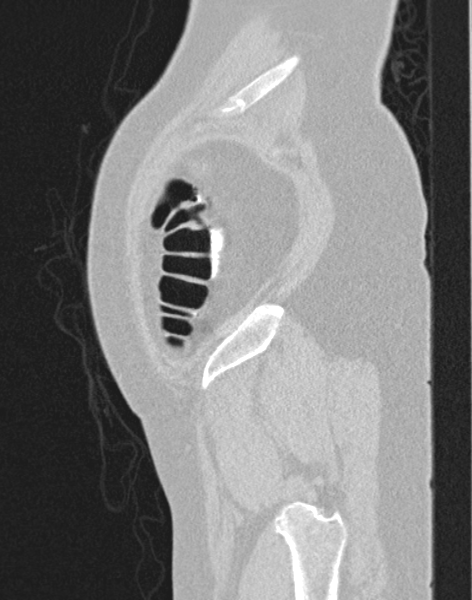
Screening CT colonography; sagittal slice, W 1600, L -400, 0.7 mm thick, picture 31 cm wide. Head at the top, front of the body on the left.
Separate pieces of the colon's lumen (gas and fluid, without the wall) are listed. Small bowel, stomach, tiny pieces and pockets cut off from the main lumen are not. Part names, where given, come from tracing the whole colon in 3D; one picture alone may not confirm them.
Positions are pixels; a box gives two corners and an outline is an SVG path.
The fluid lies against the back wall of the bowel, so the patient is supine.
The plane lies 13 cm right of the midline. 6 separate pieces of colon lumen.
Ascending colon at outline M175 180H179L180 182L190 185L194 197L197 198L198 196L199 199L196 198L195 200H192L188 198L180 200L175 206L170 207V210L164 218L162 224L158 227L154 226L152 221L154 212L162 202L168 199L167 189L170 183L174 182Z: 1.3 cm wide, gas-filled, no fluid. Ascending colon at x1=159 y1=276 x2=206 y2=308: 1.6 cm wide, filled with gas. Ascending colon at x1=163 y1=255 x2=218 y2=279: 1.4 cm wide, about 15% fluid, contrast-tagged, about 560 HU, up to 7 mm deep, fluid at x1=209 y1=258 x2=218 y2=278. Upper cecum or lowest ascending colon at x1=163 y1=317 x2=191 y2=334: 1.0 cm wide, gas-filled, no fluid. Ascending colon at x1=164 y1=228 x2=220 y2=253: 1.5 cm wide, about 20% fluid, contrast-tagged, about 920 HU, up to 8 mm deep, fluid at x1=208 y1=233 x2=220 y2=253. Ascending colon at x1=165 y1=206 x2=203 y2=230: 0.8 cm wide, gas-filled, no fluid.